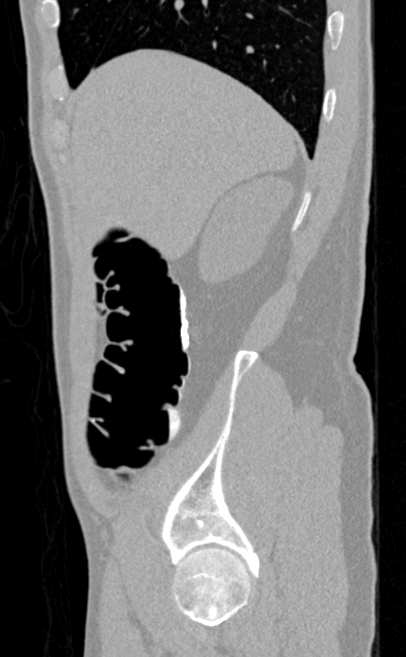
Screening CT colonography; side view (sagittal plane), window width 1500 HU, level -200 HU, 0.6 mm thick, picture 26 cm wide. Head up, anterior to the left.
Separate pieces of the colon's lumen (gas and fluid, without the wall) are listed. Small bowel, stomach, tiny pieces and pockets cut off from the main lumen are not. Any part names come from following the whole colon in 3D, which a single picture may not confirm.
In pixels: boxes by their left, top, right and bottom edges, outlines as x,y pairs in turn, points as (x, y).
Position: supine (lying on the back), as the fluid layers on the posterior side.
The plane lies 9 cm right of the midline. One piece of colon lumen.
1. Ascending colon near the cecum: (l=88, t=231, r=188, b=467); 3.7 cm wide; about 5% fluid, tagged bright, near 1030 HU, up to 7 mm deep, fluid at (l=178, t=287, r=188, b=351) and (l=167, t=408, r=179, b=439).